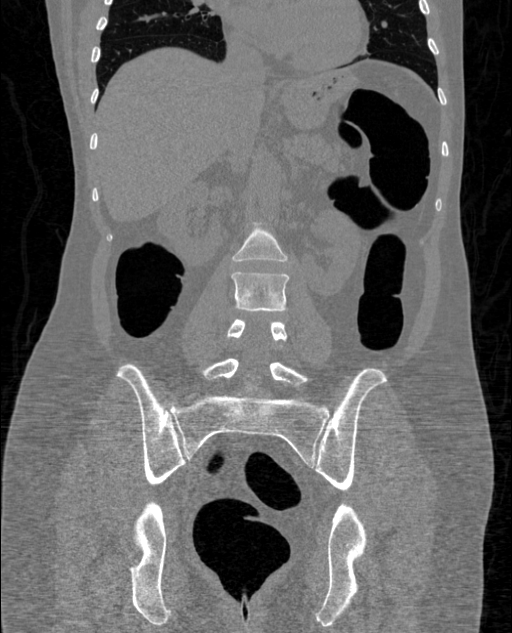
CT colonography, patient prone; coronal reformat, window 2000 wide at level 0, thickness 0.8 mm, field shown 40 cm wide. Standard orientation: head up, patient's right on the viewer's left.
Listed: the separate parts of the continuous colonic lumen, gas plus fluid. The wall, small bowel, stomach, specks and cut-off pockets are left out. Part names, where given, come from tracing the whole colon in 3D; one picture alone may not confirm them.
In pixels: boxes by their left, top, right and bottom edges, outlines as x,y pairs in turn, points as (x, y).
8 separate pieces of colon lumen.
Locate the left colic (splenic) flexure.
On the patient's left, outline (342,122,351,126,359,133,360,143,358,145,353,146,342,137,339,131,339,126), 1.2 cm wide, gas-filled, no fluid; descending colon running into the left colic (splenic) flexure, on the patient's left, outline (358,89,377,92,398,104,419,124,426,137,426,186,419,200,408,209,392,205,374,184,370,159,375,155,370,140,357,124,342,117), 4.3 cm wide, gas only.
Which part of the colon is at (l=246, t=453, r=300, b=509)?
Sigmoid colon near the rectum, 2.9 cm wide, gas only.
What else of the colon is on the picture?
Ascending colon near the right colic (hepatic) flexure, on the patient's right, (l=116, t=243, r=183, b=336), 4.7 cm wide, no fluid.
Rectum, near the midline, outline (223,499,250,505,257,514,242,518,271,526,289,548,287,559,249,598,248,590,244,586,241,589,240,600,224,588,218,574,201,559,193,537,199,511,204,505), 5.2 cm wide, filled with gas.
Sigmoid colon, on the patient's right, (l=209, t=455, r=222, b=470), 0.7 cm wide, no fluid.
Transverse colon, on the patient's left, outline (350,176,356,178,359,188,369,187,380,204,388,211,388,215,377,225,370,228,361,226,349,214,336,207,334,205,336,200,329,196,329,187,335,181), 2.5 cm wide, gas only.
Descending colon, on the patient's left, (l=358, t=235, r=404, b=349), 3.5 cm wide, gas only.